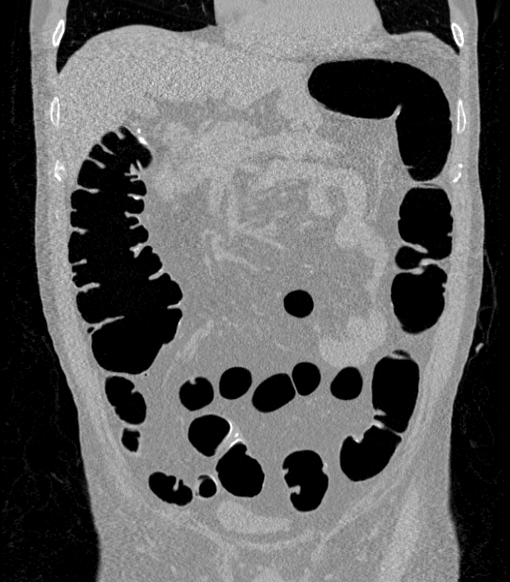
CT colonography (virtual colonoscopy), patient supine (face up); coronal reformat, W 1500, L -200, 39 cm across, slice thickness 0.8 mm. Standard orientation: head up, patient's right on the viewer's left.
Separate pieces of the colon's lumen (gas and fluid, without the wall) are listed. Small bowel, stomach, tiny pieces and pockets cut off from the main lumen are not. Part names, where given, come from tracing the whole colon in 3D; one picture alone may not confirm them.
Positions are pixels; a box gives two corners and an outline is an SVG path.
8 separate pieces of colon lumen.
Stretch from the ascending colon to the cecum, on the patient's right, at outline M122 128L141 137L150 156L145 166L137 159L138 168L131 162L122 173L136 176L129 181H141L145 188L143 194L126 193L143 203L140 212H123L137 220L128 227L141 225L147 232L146 240L128 249L136 258L149 246L161 265L147 279L167 274L181 293L166 306L181 313L172 338L136 373L107 369L96 359L92 335L125 316L93 323L82 316L77 296L101 284L75 283L72 268L87 259L70 262L68 246L72 233L88 231L71 223L77 211L72 193L101 190L78 183L83 162L104 169L90 153L98 145L115 156L103 137L113 132L119 140L126 135Z: 4.2 cm wide, under 5% fluid, tagged bright, near 500 HU, fluid at x1=136 y1=139 x2=144 y2=144. Sigmoid colon, on the patient's right, at x1=189 y1=415 x2=228 y2=455: 2.5 cm wide, gas-filled; some tagged residue lies along the wall. Sigmoid colon, near the midline, at x1=216 y1=443 x2=263 y2=496: 3.1 cm wide, gas, with bright residue at its wall. Sigmoid colon, on the patient's left, at x1=283 y1=451 x2=327 y2=510: 2.5 cm wide, gas-filled, no fluid. Stretch from the descending colon to the transverse colon, on the patient's left, at outline M368 59L408 64L427 74L441 89L448 106L450 143L440 171L430 179H415L409 172L415 166L406 164L401 156L396 127L401 103L388 116L361 117L330 109L310 93L308 82L317 66Z: 4.5 cm wide, gas only. Sigmoid colon near the descending colon, on the patient's left, at outline M383 358L410 360L416 364L415 402L404 429L394 432L400 439L386 464L370 477L353 480L341 467L344 441L351 437L360 443L373 426L394 430L374 418L387 415L381 408L374 407L372 391L375 367Z: 3.5 cm wide, a trace of fluid. Descending colon near the sigmoid colon, on the patient's left, at x1=391 y1=265 x2=446 y2=332: 3.8 cm wide, gas only. Descending colon, on the patient's left, at x1=396 y1=188 x2=452 y2=268: 3.8 cm wide, gas-filled, no fluid.